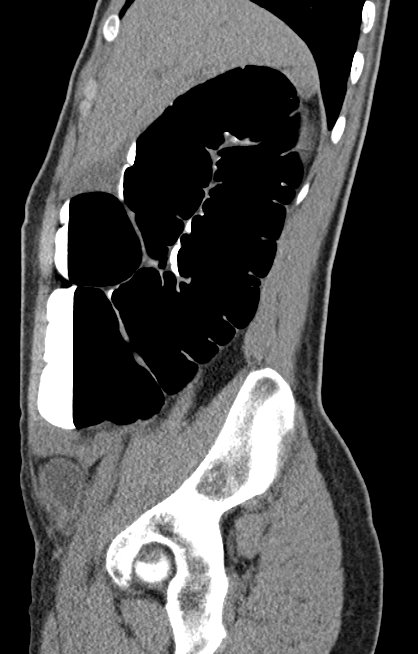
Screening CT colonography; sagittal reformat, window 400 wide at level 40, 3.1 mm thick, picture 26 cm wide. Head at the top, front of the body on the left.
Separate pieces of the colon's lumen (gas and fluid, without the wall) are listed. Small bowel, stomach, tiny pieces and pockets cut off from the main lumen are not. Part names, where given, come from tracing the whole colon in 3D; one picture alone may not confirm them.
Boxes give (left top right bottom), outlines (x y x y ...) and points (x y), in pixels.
Position: prone, as the fluid layers on the front side.
The plane lies 7 cm right of the midline. The open lumen of the colon shows in 3 places.
1. Loop of colon: (38 287 162 427); 5.3 cm wide; about 35% fluid, tagged (1060 HU), up to 24 mm deep, fluid at (38 287 77 427).
2. Loop of colon: (55 193 139 284); 4.8 cm wide; fluid fills about 15%, tagged bright, near 760 HU, up to 10 mm deep, fluid at (55 201 70 277).
3. Loop of colon: outline (247 67 273 70 294 90 287 100 295 99 295 106 285 116 292 126 283 133 290 136 289 145 277 156 293 155 299 180 296 186 279 181 292 189 287 203 269 200 284 212 276 238 258 236 274 243 267 271 259 276 245 270 258 281 247 286 257 290 253 314 238 327 221 312 233 331 223 342 206 335 216 349 204 361 180 348 195 367 168 392 134 344 113 294 143 269 155 270 161 288 165 273 172 274 178 295 181 283 190 286 194 278 175 272 171 255 182 236 192 234 193 219 207 213 203 206 212 189 225 183 216 179 221 151 257 148 270 138 222 130 215 147 201 144 210 170 199 188 203 194 188 217 173 214 181 230 173 242 161 243 165 250 158 256 148 250 136 211 119 194 120 179 133 166 128 155 134 142 179 98); 4.8 cm wide; a little fluid, tagged (980 HU), fluid at (128 142 136 166), (119 178 124 197) and (171 243 183 273).